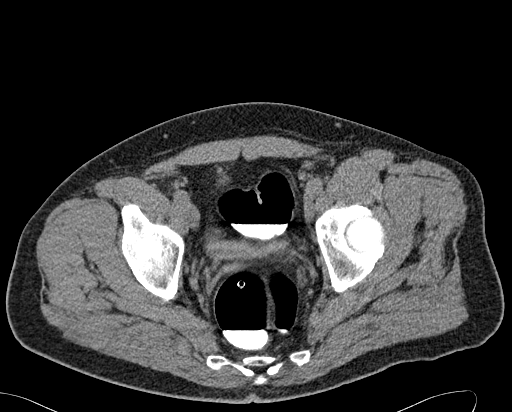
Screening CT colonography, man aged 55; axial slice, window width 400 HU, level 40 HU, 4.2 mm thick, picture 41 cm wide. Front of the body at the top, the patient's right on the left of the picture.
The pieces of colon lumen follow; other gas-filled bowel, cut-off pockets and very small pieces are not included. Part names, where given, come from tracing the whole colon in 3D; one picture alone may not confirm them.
Positions are pixels; a box gives two corners and an outline is an SVG path.
The fluid lies against the posterior wall of the bowel, so the patient is supine.
Level: about 13 cm below the top of the iliac crests. 3 separate pieces of colon lumen.
1. Colonic loop, near the midline: x1=216 y1=277 x2=264 y2=348; 3.5 cm wide; about 25% fluid, tagged (950 HU), up to 18 mm deep, fluid at x1=223 y1=327 x2=264 y2=348.
2. Colonic loop, near the midline: x1=221 y1=176 x2=292 y2=238; 2.6 cm wide; 25% of it is fluid, contrast-tagged, about 850 HU, up to 14 mm deep, fluid at x1=231 y1=221 x2=286 y2=238.
3. Colonic loop: x1=277 y1=283 x2=295 y2=326; 1.4 cm wide; gas-filled, no fluid.
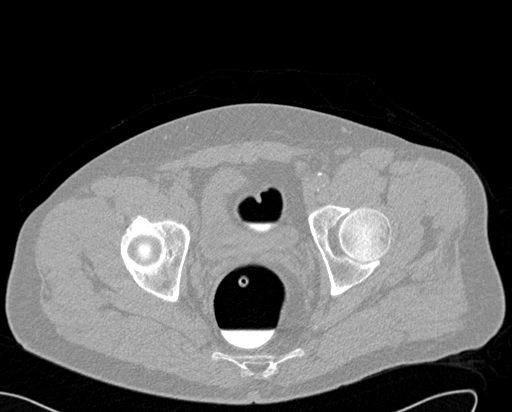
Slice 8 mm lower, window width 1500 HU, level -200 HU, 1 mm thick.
2 separate pieces of colon lumen.
1. Rectum, near the midline: x1=214 y1=266 x2=283 y2=348; 5.3 cm wide; 20% of it is fluid, contrast-tagged, about 920 HU, up to 18 mm deep, fluid at x1=221 y1=327 x2=274 y2=348.
2. Colonic loop, near the midline: x1=239 y1=189 x2=281 y2=230; 2.1 cm wide; about 20% fluid, tagged (520 HU), up to 9 mm deep, fluid at x1=245 y1=220 x2=274 y2=230.
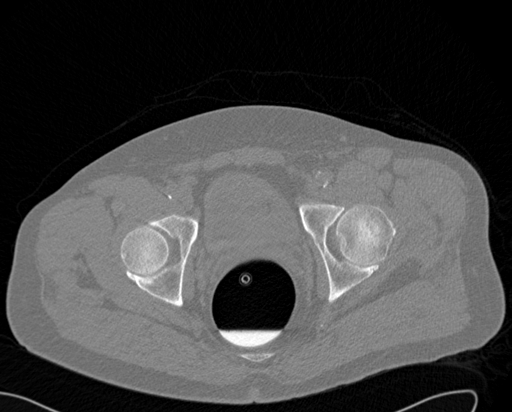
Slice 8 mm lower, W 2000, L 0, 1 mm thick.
Colon lumen: one piece.
1. Rectum, near the midline: x1=213 y1=261 x2=294 y2=347; 6.2 cm wide; 15% of it is fluid, contrast-tagged, about 920 HU, up to 16 mm deep, fluid at x1=219 y1=328 x2=280 y2=347.